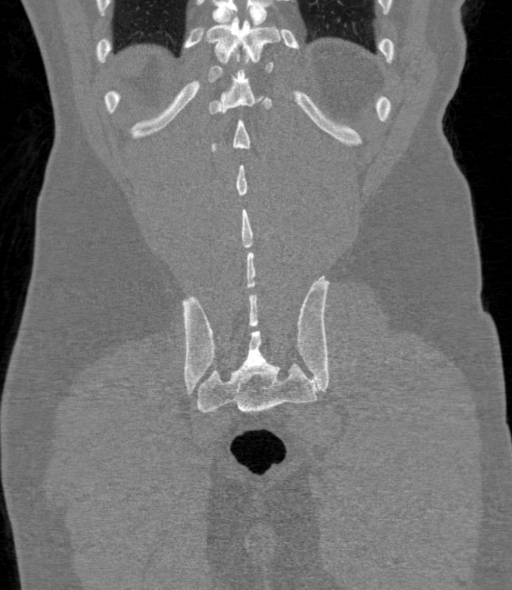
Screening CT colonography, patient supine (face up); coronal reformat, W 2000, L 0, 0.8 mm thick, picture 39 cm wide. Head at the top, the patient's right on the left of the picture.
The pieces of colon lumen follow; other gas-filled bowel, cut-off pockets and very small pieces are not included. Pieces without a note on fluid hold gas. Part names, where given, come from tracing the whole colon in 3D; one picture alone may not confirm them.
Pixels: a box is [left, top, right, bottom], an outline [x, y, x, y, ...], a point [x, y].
Colon lumen: one piece.
Rectum, near the midline, at [231, 431, 284, 474]: 2.9 cm wide.